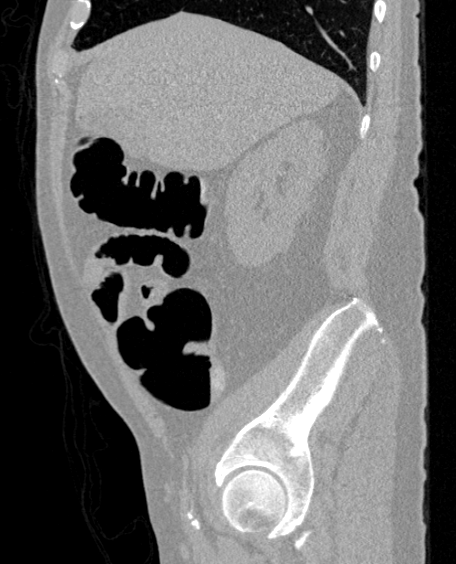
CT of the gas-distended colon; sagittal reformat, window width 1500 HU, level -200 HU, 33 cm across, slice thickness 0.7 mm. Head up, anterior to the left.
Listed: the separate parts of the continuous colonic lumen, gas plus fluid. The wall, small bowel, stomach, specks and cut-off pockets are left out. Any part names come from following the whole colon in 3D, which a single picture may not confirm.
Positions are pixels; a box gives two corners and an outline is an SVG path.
Position: supine (face up), as the fluid layers on the back side.
The plane lies 8 cm right of the midline. 2 separate pieces of colon lumen.
1. Transverse colon running into the hepatic flexure: outline M100 138L112 140L122 151L120 163L125 173L120 181L124 185L131 173H136V188L144 171L153 174L149 194L152 200L156 198L159 182V190H165L164 181L170 172L182 175L183 184L195 177L199 183L198 201L205 210L200 234L190 236V223L179 236L172 226L161 231L155 227L118 225L81 208L79 202L84 194L74 195L71 189L77 171L74 158Z; 3.3 cm wide; gas only.
2. Cecum near the ascending colon: outline M184 288L204 298L210 312V331L207 339L185 342L181 353L213 357L225 372L221 399L195 410L175 407L153 395L141 381L147 369L130 367L122 357L117 337L121 324L133 317L140 318L145 328L153 331L155 323L148 317V310L161 306L171 292Z; 3.9 cm wide; 10% of it is fluid, near 100 HU, up to 13 mm deep, fluid at x1=208 y1=357 x2=225 y2=405.